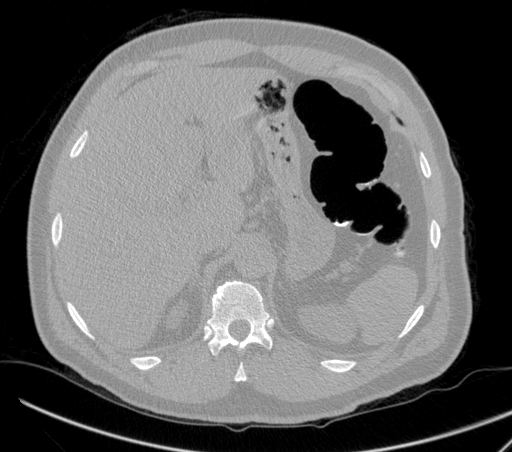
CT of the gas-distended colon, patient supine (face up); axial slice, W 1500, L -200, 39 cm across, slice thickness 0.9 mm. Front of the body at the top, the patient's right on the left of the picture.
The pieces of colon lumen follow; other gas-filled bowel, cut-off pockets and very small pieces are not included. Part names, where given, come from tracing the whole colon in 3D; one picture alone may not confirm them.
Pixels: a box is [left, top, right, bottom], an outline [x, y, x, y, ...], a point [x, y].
Height: about 15 cm above the top of the iliac crests. The open lumen of the colon shows in one place.
1. Left colic (splenic) flexure running into the transverse colon, on the patient's left: outline [312, 80, 325, 82, 360, 106, 372, 119, 370, 123, 380, 128, 386, 149, 382, 168, 377, 176, 354, 186, 362, 191, 380, 183, 398, 197, 396, 209, 404, 207, 405, 225, 396, 239, 383, 242, 376, 238, 383, 228, 381, 223, 364, 232, 352, 227, 353, 219, 331, 220, 323, 209, 327, 203, 314, 195, 314, 160, 333, 152, 317, 148, 294, 107, 298, 88]; 4.2 cm wide; gas, with bright residue at its wall.
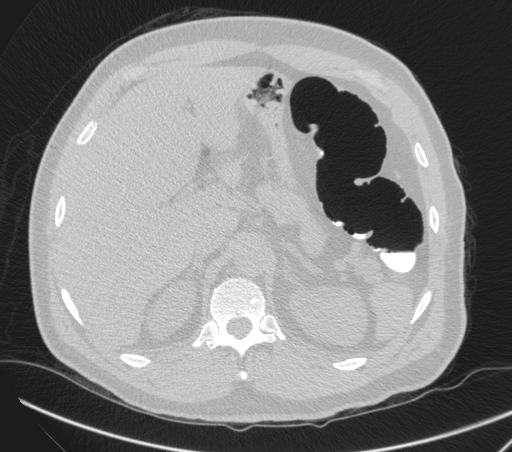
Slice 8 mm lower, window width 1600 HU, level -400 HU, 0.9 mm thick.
One piece of colon lumen.
1. Left colic (splenic) flexure running into the transverse colon, on the patient's left: outline [310, 77, 324, 79, 339, 93, 345, 91, 356, 96, 375, 115, 377, 121, 373, 126, 383, 131, 385, 152, 379, 169, 369, 176, 357, 176, 352, 182, 359, 187, 378, 177, 389, 180, 404, 193, 399, 201, 403, 203, 408, 198, 418, 210, 421, 240, 413, 247, 413, 264, 405, 272, 391, 268, 367, 241, 373, 229, 350, 233, 342, 220, 332, 219, 324, 209, 317, 189, 317, 164, 325, 155, 314, 138, 319, 125, 311, 122, 307, 124, 308, 131, 300, 130, 294, 123, 290, 102, 296, 84]; 4.5 cm wide; 5% of it is fluid, contrast-tagged, about 830 HU, up to 21 mm deep, fluid at [375, 246, 414, 272].
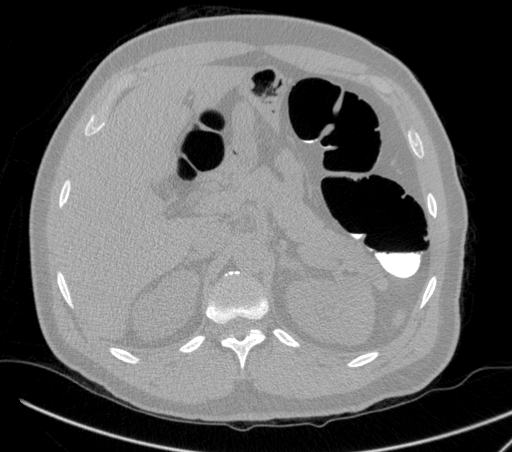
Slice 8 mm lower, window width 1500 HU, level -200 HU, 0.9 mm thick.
The open lumen of the colon shows in 5 places.
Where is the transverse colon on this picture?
On the patient's left, outline [311, 78, 339, 88, 331, 108, 333, 115, 340, 111, 345, 92, 354, 94, 373, 111, 377, 121, 373, 130, 378, 132, 380, 142, 368, 170, 325, 167, 325, 152, 338, 148, 321, 142, 334, 130, 333, 122, 325, 124, 314, 138, 301, 138, 295, 131, 289, 96, 298, 82], 3.4 cm wide, gas-filled, no fluid; left colic (splenic) flexure running into the transverse colon, on the patient's left, outline [372, 175, 396, 183, 403, 190, 400, 198, 411, 197, 422, 211, 426, 225, 422, 239, 427, 245, 420, 250, 416, 270, 407, 277, 387, 271, 376, 256, 377, 249, 365, 243, 367, 234, 345, 228, 326, 202, 323, 179, 346, 178, 357, 182], 4.5 cm wide, about 15% fluid, tagged bright, near 850 HU, up to 22 mm deep, fluid at [376, 250, 420, 277].
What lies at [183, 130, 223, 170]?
Hepatic flexure, 2.7 cm wide, gas only.
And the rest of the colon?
Hepatic flexure, on the patient's right, [180, 159, 195, 178], 0.9 cm wide, gas-filled, no fluid.
Hepatic flexure, near the midline, [201, 113, 223, 128], 1.1 cm wide, gas-filled, no fluid.